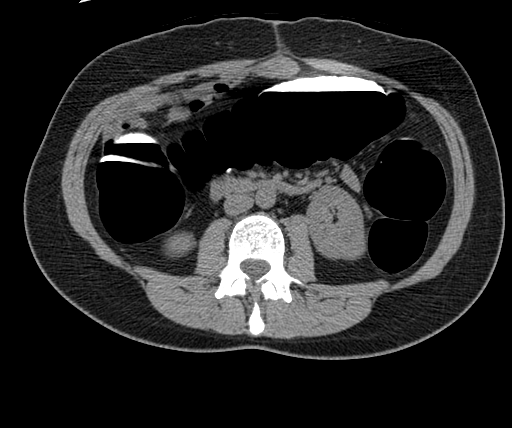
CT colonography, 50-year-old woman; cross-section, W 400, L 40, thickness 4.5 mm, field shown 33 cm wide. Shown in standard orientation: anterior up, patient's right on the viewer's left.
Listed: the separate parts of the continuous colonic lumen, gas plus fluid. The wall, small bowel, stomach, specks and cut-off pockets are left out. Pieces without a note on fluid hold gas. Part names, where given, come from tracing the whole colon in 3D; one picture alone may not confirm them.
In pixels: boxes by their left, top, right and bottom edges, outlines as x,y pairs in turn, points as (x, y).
The fluid lies against the anterior wall of the bowel, so the patient is prone (face down).
Level: about 5 cm above the top of the iliac crests. The open lumen of the colon shows in 6 places.
1. Ascending colon near the hepatic flexure, on the patient's right: (l=98, t=162, r=182, b=241); 4.6 cm wide; gas, with bright residue at its wall.
2. Hepatic flexure running into the ascending colon, on the patient's right: (l=116, t=135, r=158, b=157); 1.4 cm wide; fluid fills about 40%, contrast-tagged, about 700 HU, up to 7 mm deep, fluid at (l=116, t=135, r=153, b=145).
3. Transverse colon near the hepatic flexure, across the midline: outline (317,77,372,81,384,91,388,109,390,95,400,99,401,117,351,155,335,156,329,148,327,157,315,157,303,166,271,158,267,162,253,160,240,166,210,168,205,174,192,177,170,159,174,149,179,149,188,160,191,158,185,147,191,136,200,135,209,149,205,133,208,124,228,114,235,127,233,110,244,100,255,97,259,101,267,89); 5.3 cm wide; 10% of it is fluid, tagged (890 HU), up to 12 mm deep, fluid at (l=265, t=77, r=384, b=94).
4. Transverse colon, on the patient's left: (l=365, t=155, r=444, b=219); 3.9 cm wide.
5. Descending colon, on the patient's left: (l=370, t=220, r=426, b=271); 3.1 cm wide.
6. Transverse colon, on the patient's left: (l=387, t=142, r=412, b=151); 0.5 cm wide.
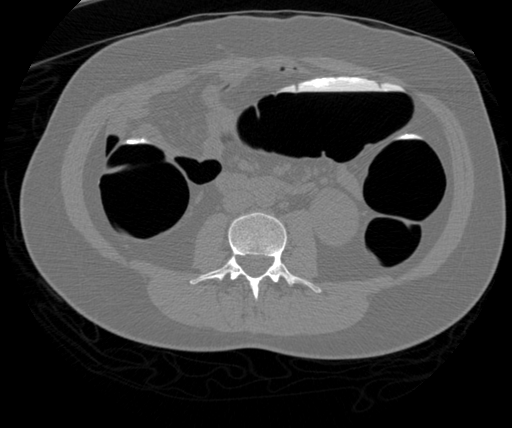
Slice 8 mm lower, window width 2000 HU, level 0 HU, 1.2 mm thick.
Colon lumen: 4 pieces.
1. Ascending colon near the hepatic flexure, on the patient's right: (l=100, t=139, r=188, b=238); 4.5 cm wide; under 5% fluid, tagged bright, near 860 HU, up to 5 mm deep, fluid at (l=124, t=139, r=151, b=145).
2. Transverse colon, on the patient's left: (l=238, t=77, r=412, b=161); 5.0 cm wide; about 15% fluid, tagged bright, near 720 HU, up to 12 mm deep, fluid at (l=275, t=77, r=405, b=94).
3. Transverse colon, on the patient's left: (l=363, t=140, r=445, b=220); 4.8 cm wide; gas, with bright residue at its wall.
4. Descending colon, on the patient's left: (l=365, t=218, r=420, b=266); 2.7 cm wide.
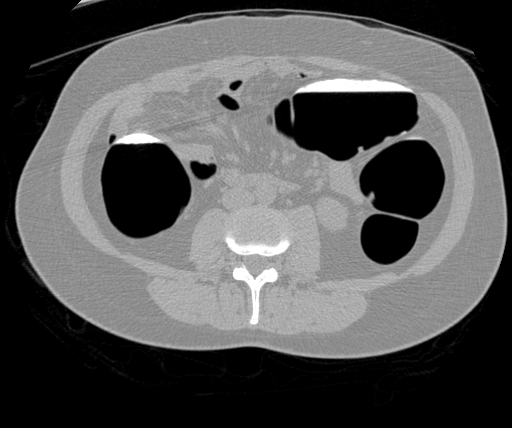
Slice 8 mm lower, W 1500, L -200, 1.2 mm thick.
4 separate pieces of colon lumen.
1. Ascending colon near the hepatic flexure, on the patient's right: (l=102, t=133, r=190, b=237); 5.4 cm wide; 5% of it is fluid, contrast-tagged, about 1500 HU, up to 8 mm deep, fluid at (l=115, t=133, r=162, b=145).
2. Transverse colon, on the patient's left: (l=275, t=79, r=417, b=159); 4.8 cm wide; fluid fills about 15%, contrast-tagged, about 650 HU, up to 10 mm deep, fluid at (l=296, t=79, r=412, b=94).
3. Transverse colon, on the patient's left: (l=360, t=141, r=443, b=218); 4.7 cm wide.
4. Descending colon, on the patient's left: (l=361, t=215, r=417, b=263); 3.0 cm wide.